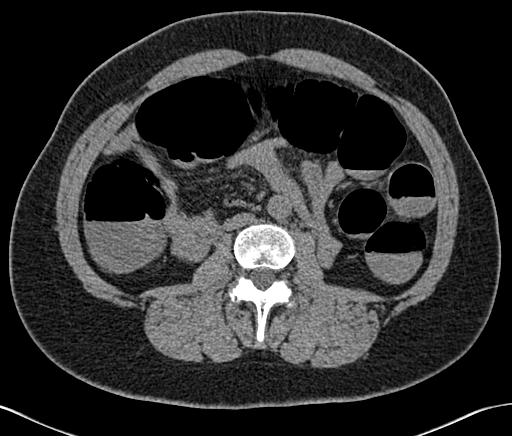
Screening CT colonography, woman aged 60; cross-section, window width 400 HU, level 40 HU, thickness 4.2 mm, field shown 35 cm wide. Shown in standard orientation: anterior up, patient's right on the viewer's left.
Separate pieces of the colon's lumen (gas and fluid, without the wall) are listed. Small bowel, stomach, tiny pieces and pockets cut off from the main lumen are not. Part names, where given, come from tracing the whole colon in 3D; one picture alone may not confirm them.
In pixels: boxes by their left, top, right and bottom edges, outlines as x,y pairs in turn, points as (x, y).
Patient supine: fluid settles along the posterior wall.
Level: about 6 cm above the top of the iliac crests. Colon lumen: 7 pieces.
Ascending colon, on the patient's right, at (l=84, t=166, r=166, b=272): 5.2 cm wide, about 55% fluid, untagged (40 HU), up to 45 mm deep, fluid at (l=84, t=208, r=166, b=272). Transverse colon, on the patient's right, at (l=138, t=78, r=250, b=169): 5.2 cm wide, 5% of it is fluid, untagged (30 HU), fluid at (l=175, t=150, r=210, b=169). Transverse colon, on the patient's left, at (l=275, t=82, r=354, b=149): 3.9 cm wide, no fluid. Transverse colon, on the patient's left, at (l=339, t=96, r=404, b=183): 3.6 cm wide, 15% of it is fluid, untagged (20 HU), up to 12 mm deep, fluid at (l=343, t=166, r=386, b=183). Sigmoid colon, on the patient's left, at (l=340, t=191, r=385, b=238): 2.7 cm wide, fluid fills about 5%, up to 6 mm deep, fluid at (l=348, t=231, r=362, b=238). Descending colon, on the patient's left, at (l=366, t=225, r=419, b=283): 3.0 cm wide, fluid fills about 65%, not tagged, about 50 HU, up to 24 mm deep, fluid at (l=366, t=249, r=419, b=283). Sigmoid colon, on the patient's left, at (l=390, t=165, r=435, b=218): 3.0 cm wide, fluid fills about 50%, not tagged, about 40 HU, up to 19 mm deep, fluid at (l=390, t=192, r=435, b=218).